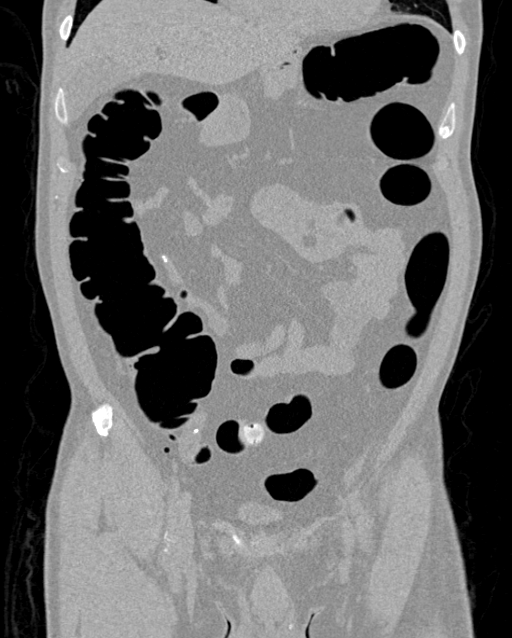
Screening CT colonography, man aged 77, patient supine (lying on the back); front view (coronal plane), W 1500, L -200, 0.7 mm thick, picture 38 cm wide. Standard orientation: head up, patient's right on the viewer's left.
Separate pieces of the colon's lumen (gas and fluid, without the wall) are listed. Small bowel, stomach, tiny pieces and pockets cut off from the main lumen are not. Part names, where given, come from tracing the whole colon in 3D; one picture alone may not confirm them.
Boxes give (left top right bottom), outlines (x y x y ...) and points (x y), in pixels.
Colon lumen: 9 pieces.
1. Loop of colon, on the patient's right: outline (127 91 139 93 149 103 143 106 157 112 160 130 154 138 142 136 148 148 134 158 97 157 128 169 120 177 100 178 128 184 127 196 106 199 130 204 132 215 121 220 138 228 142 254 154 272 147 284 161 288 162 298 175 305 161 331 192 313 201 330 184 337 210 337 216 355 208 392 188 401 194 409 176 416 185 420 175 427 151 419 136 390 135 363 160 346 120 354 95 312 103 302 100 295 89 299 81 290 91 277 79 280 71 267 70 245 88 239 70 232 74 214 84 208 76 204 85 180 83 143 88 135 97 136 88 123 96 114 107 121 102 110 109 102 122 105 116 94); 4.7 cm wide; gas-filled, no fluid.
2. Loop of colon, near the midline: (217 420 241 452); 1.5 cm wide; filled with gas.
3. Loop of colon, on the patient's left: (265 469 315 500); 2.1 cm wide; filled with gas.
4. Loop of colon, near the midline: (266 396 310 432); 2.2 cm wide; filled with gas.
5. Loop of colon, on the patient's left: (303 24 438 101); 4.3 cm wide; gas-filled, no fluid.
6. Loop of colon, on the patient's left: (371 102 433 158); 4.0 cm wide; filled with gas.
7. Loop of colon, on the patient's left: (380 345 415 387); 2.4 cm wide; no fluid.
8. Loop of colon, on the patient's left: (381 165 430 204); 2.9 cm wide; gas-filled, no fluid.
9. Loop of colon, on the patient's left: outline (434 233 442 234 447 241 445 278 425 328 419 334 413 335 408 333 407 325 417 309 408 294 405 274 415 247 424 237); 3.0 cm wide; filled with gas.